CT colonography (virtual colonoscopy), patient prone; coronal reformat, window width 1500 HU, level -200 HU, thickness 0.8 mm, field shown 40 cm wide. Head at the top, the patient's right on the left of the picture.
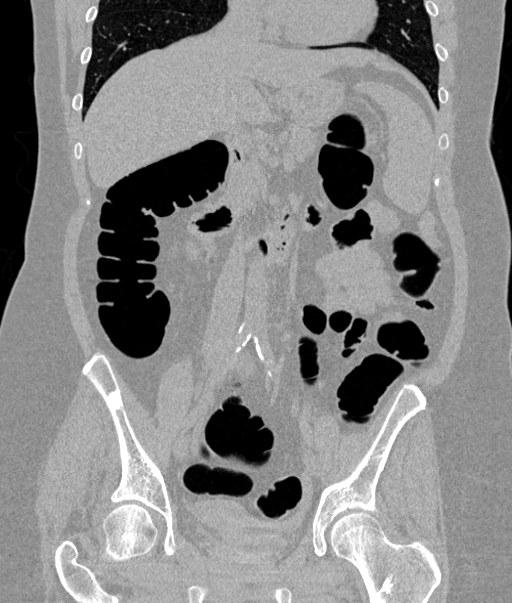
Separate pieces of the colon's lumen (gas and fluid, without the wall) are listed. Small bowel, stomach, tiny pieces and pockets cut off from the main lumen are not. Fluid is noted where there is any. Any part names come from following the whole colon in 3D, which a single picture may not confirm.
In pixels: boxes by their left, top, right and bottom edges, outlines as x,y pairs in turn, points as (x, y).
The open lumen of the colon shows in 8 places.
1. Right colic (hepatic) flexure running into the ascending colon, on the patient's right: outline (206,140,226,148,223,180,206,188,200,200,189,194,187,206,173,200,167,215,140,209,157,230,142,240,156,242,158,251,153,260,135,260,155,268,153,277,136,282,153,285,146,299,163,293,169,313,157,348,131,356,112,342,99,316,100,306,114,302,99,301,97,286,120,281,101,278,97,268,100,258,121,260,99,250,101,232,115,232,100,222,103,205,112,203,107,192,124,177); 4.4 cm wide.
2. Sigmoid colon, on the patient's right: (l=184, t=465, r=251, b=495); 2.0 cm wide.
3. Cecum, near the midline: outline (232,397,237,398,239,405,247,408,249,419,261,419,263,424,258,431,266,428,271,433,271,446,262,451,268,456,260,463,247,461,236,454,221,456,207,442,205,431,208,422,218,410,224,411,223,404); 3.4 cm wide.
4. Sigmoid colon, near the midline: outline (289,477,298,479,301,491,300,498,293,507,286,508,283,513,273,516,266,515,258,505,259,499,261,497,266,498,270,490,274,491,276,489,275,484,277,482); 2.0 cm wide.
5. Descending colon near the left colic (splenic) flexure, on the patient's left: (l=318, t=115, r=372, b=208); 3.5 cm wide.
6. Junction of the sigmoid and descending colon, on the patient's left: outline (373,354,397,361,402,369,377,398,372,405,372,411,362,416,367,418,366,420,348,420,344,418,348,412,339,406,341,398,337,394,338,389,346,376,366,357); 3.0 cm wide.
7. Descending colon near the sigmoid colon, on the patient's left: (l=378, t=321, r=427, b=358); 2.3 cm wide.
8. Descending colon, on the patient's left: outline (404,233,416,236,438,259,435,264,437,269,427,288,421,294,411,294,402,286,404,276,414,275,418,271,417,269,400,270,394,264,397,257,394,241); 2.4 cm wide; a trace of fluid.